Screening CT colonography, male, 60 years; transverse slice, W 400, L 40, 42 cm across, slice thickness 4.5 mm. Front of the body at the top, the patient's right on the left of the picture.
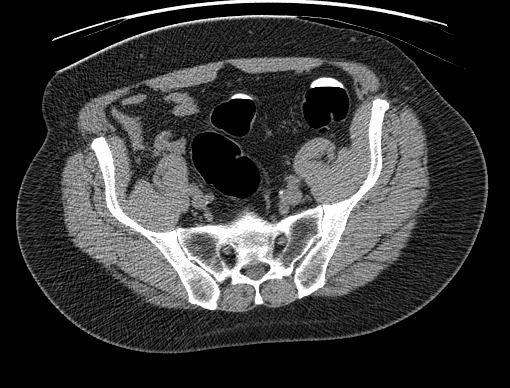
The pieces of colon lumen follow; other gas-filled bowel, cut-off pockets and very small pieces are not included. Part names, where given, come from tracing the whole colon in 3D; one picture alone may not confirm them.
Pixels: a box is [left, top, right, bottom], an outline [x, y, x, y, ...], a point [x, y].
The fluid lies against the anterior wall of the bowel, so the patient is prone (face down).
Level: about 7 cm below the iliac crests. Colon lumen: 3 pieces.
Sigmoid colon near the rectum, near the midline, at [194, 134, 256, 195]: 3.2 cm wide, gas-filled, no fluid. Sigmoid colon, near the midline, at [212, 100, 254, 133]: 2.4 cm wide, gas, with bright residue at its wall. Sigmoid colon, on the patient's left, at [304, 78, 347, 126]: 2.6 cm wide, fluid fills about 15%, contrast-tagged, about 660 HU, up to 11 mm deep, fluid at [311, 78, 342, 90].